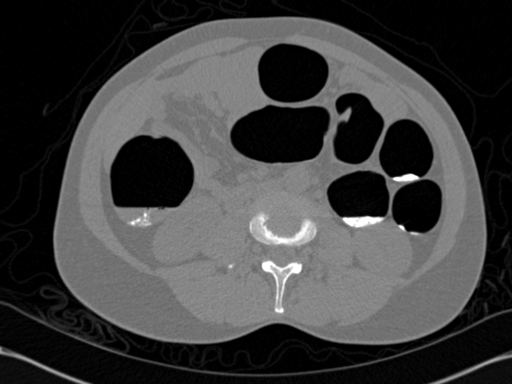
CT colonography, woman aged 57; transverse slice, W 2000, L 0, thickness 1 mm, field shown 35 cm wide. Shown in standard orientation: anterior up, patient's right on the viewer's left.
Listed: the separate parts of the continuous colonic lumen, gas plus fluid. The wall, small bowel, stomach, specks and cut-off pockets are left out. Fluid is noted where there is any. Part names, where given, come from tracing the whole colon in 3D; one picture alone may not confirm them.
Positions are pixels; a box gives two corners and an outline is an SVG path.
The fluid lies against the back wall of the bowel, so the patient is supine (face up).
Level: about 4 cm above the iliac crests. Colon lumen: 7 pieces.
1. Ascending colon near the right colic (hepatic) flexure, on the patient's right: x1=111 y1=136 x2=192 y2=226; 5.3 cm wide; about 15% fluid, about 100 HU, up to 15 mm deep, fluid at x1=115 y1=205 x2=179 y2=226.
2. Sigmoid colon, across the midline: x1=231 y1=106 x2=328 y2=162; 3.8 cm wide.
3. Transverse colon, near the midline: x1=259 y1=44 x2=327 y2=101; 3.9 cm wide.
4. Sigmoid colon, on the patient's left: x1=328 y1=171 x2=388 y2=227; 3.6 cm wide; 15% of it is fluid, tagged (1140 HU), up to 9 mm deep, fluid at x1=344 y1=215 x2=383 y2=227.
5. Sigmoid colon, on the patient's left: x1=334 y1=93 x2=382 y2=163; 2.7 cm wide.
6. Transverse colon, on the patient's left: x1=380 y1=120 x2=432 y2=180; 3.5 cm wide; about 5% fluid, tagged (1300 HU), up to 5 mm deep, fluid at x1=393 y1=173 x2=417 y2=180.
7. Descending colon, on the patient's left: x1=393 y1=180 x2=440 y2=231; 3.2 cm wide; gas-filled; some tagged residue lies along the wall.